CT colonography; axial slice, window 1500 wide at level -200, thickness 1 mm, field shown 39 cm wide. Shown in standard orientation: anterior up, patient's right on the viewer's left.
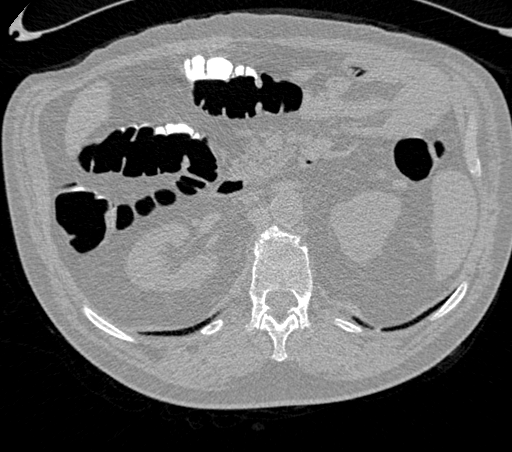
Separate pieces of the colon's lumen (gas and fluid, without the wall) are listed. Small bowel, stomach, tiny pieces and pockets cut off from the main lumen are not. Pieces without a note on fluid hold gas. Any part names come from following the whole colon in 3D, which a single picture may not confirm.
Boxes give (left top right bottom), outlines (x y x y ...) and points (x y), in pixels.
Position: prone, as the fluid layers on the anterior side.
The slice lies about 10 cm above the iliac crests. The open lumen of the colon shows in 9 places.
1. Colonic loop, on the patient's right: (56 192 106 252); 3.2 cm wide; gas, with bright residue at its wall.
2. Colonic loop, on the patient's right: outline (169 124 185 124 201 136 201 141 205 138 204 143 215 159 213 180 190 172 190 159 185 153 176 171 161 172 158 166 156 173 150 175 144 171 140 175 124 175 125 155 118 171 95 172 92 156 88 171 81 164 79 156 84 148 100 144 115 131 123 134 133 128 129 138 133 142 141 128 151 128 155 136 157 128); 2.8 cm wide; about 10% fluid, tagged bright, near 780 HU, up to 13 mm deep, fluid at (155 124 201 140).
3. Colonic loop, on the patient's right: (117 205 132 228); 1.2 cm wide.
4. Colonic loop, on the patient's right: (136 197 154 214); 1.1 cm wide.
5. Colonic loop, on the patient's right: (155 190 174 204); 1.1 cm wide.
6. Colonic loop, on the patient's right: outline (182 176 196 180 198 182 202 182 204 183 204 185 202 187 193 186 192 187 195 190 194 193 185 193 180 190 177 185 177 182 183 181 181 180); 0.9 cm wide.
7. Colonic loop, on the patient's right: outline (196 56 205 60 221 57 233 66 251 68 255 72 253 83 257 89 263 85 262 74 275 83 294 84 301 91 299 106 286 111 281 101 277 112 272 112 264 109 258 100 251 116 245 111 244 117 229 117 225 106 221 107 221 113 210 113 203 108 203 97 195 103 191 60); 3.4 cm wide; about 25% fluid, tagged (820 HU), up to 21 mm deep, fluid at (191 56 255 82).
8. Colonic loop, on the patient's left: (394 139 431 180); 2.6 cm wide.
9. Colonic loop, on the patient's left: (435 142 443 156); 0.6 cm wide.